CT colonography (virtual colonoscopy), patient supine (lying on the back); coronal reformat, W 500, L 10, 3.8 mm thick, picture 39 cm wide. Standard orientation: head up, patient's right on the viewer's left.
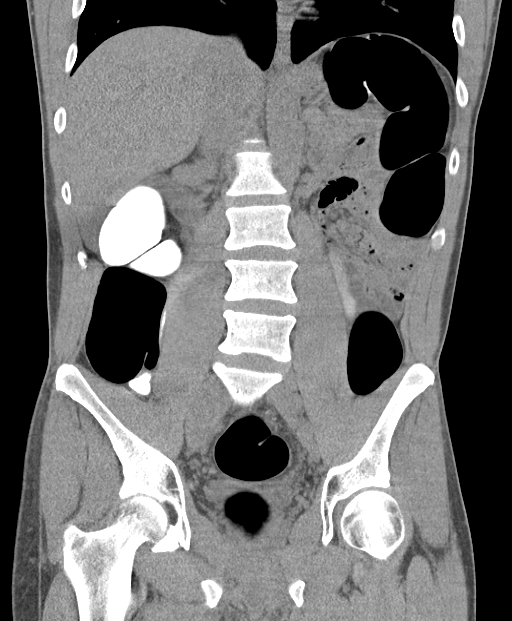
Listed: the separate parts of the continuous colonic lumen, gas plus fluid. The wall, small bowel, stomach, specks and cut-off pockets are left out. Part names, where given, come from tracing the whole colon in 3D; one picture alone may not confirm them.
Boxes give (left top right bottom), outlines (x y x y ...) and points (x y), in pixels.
7 separate pieces of colon lumen.
| Part | Side | Place | Width | Content |
| --- | --- | --- | --- | --- |
| cecum | on the patient's right | (87 268 165 380) | 5.0 cm | gas, with bright residue at its wall |
| ascending colon near the hepatic flexure | on the patient's right | (100 188 179 274) | 4.2 cm | fluid-filled, almost no gas, tagged (820 HU) |
| sigmoid colon near the rectum | near the midline | (216 419 286 479) | 3.2 cm | filled with gas |
| rectum | near the midline | (231 497 256 517) | 1.4 cm | filled with gas |
| stretch from the descending colon to the transverse colon | on the patient's left | outline (372 36 395 38 415 48 434 70 446 103 446 123 439 147 394 167 382 161 383 132 394 113 408 112 413 104 387 107 369 87 368 79 362 78 365 99 357 106 344 106 332 95 325 73 325 62 339 41 375 42) | 4.6 cm | no fluid |
| junction of the sigmoid and descending colon | on the patient's left | (348 314 401 392) | 3.9 cm | no fluid |
| descending colon | on the patient's left | (381 154 444 234) | 4.4 cm | filled with gas |